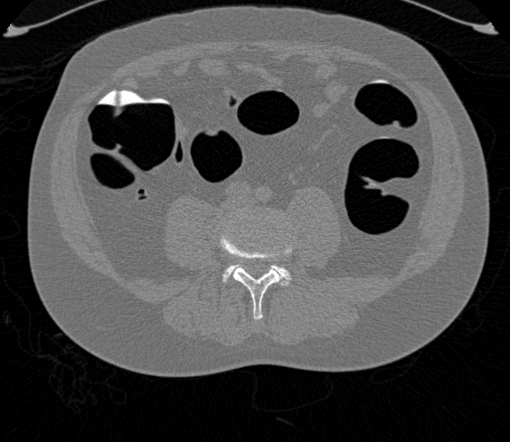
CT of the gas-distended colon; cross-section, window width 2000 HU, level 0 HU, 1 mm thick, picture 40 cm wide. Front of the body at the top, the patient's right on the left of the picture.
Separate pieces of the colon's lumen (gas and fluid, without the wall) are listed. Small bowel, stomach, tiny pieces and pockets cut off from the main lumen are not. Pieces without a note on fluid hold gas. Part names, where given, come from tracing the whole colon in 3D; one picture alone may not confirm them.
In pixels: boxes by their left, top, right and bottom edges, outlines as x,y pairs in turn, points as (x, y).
Position: prone (lying on the front), as the fluid layers on the front side.
Height: about 1 cm above the top of the iliac crests. 6 separate pieces of colon lumen.
1. Cecum, on the patient's right: (l=89, t=90, r=174, b=170); 4.5 cm wide; fluid fills about 15%, tagged bright, near 1000 HU, up to 13 mm deep, fluid at (l=98, t=90, r=167, b=106).
2. Cecum near the ascending colon, on the patient's right: (l=91, t=154, r=133, b=187); 2.1 cm wide.
3. Sigmoid colon, on the patient's right: (l=191, t=131, r=241, b=181); 3.3 cm wide.
4. Sigmoid colon, near the midline: (l=238, t=91, r=298, b=134); 3.3 cm wide.
5. Descending colon near the sigmoid colon, on the patient's left: (l=345, t=139, r=417, b=233); 3.1 cm wide.
6. Sigmoid colon, on the patient's left: (l=355, t=80, r=416, b=126); 3.0 cm wide.
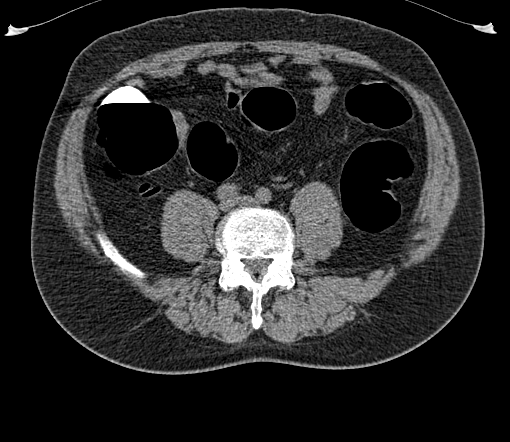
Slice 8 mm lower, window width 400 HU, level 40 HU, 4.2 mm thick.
5 separate pieces of colon lumen.
1. Cecum, on the patient's right: (l=99, t=87, r=176, b=173); 5.0 cm wide; 15% of it is fluid, tagged (1070 HU), up to 16 mm deep, fluid at (l=102, t=87, r=149, b=106).
2. Sigmoid colon, on the patient's right: (l=188, t=123, r=235, b=179); 3.0 cm wide.
3. Sigmoid colon, near the midline: (l=243, t=89, r=293, b=128); 3.0 cm wide.
4. Descending colon near the sigmoid colon, on the patient's left: (l=341, t=142, r=410, b=230); 3.2 cm wide.
5. Sigmoid colon, on the patient's left: (l=347, t=84, r=409, b=127); 2.9 cm wide.
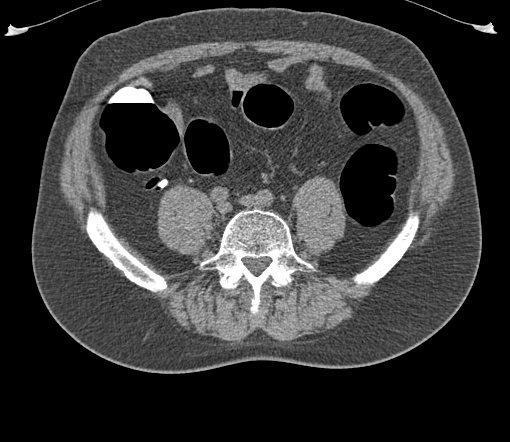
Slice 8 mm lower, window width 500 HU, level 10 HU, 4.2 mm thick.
Colon lumen: 5 pieces.
1. Cecum, on the patient's right: (l=102, t=87, r=178, b=170); 4.8 cm wide; 15% of it is fluid, contrast-tagged, about 1070 HU, up to 14 mm deep, fluid at (l=109, t=87, r=152, b=104).
2. Sigmoid colon, on the patient's right: (l=185, t=121, r=227, b=172); 3.1 cm wide.
3. Sigmoid colon, near the midline: (l=244, t=86, r=292, b=126); 3.1 cm wide.
4. Sigmoid colon, on the patient's left: (l=341, t=85, r=401, b=130); 2.7 cm wide.
5. Junction of the sigmoid and descending colon, on the patient's left: (l=341, t=145, r=394, b=223); 3.7 cm wide.